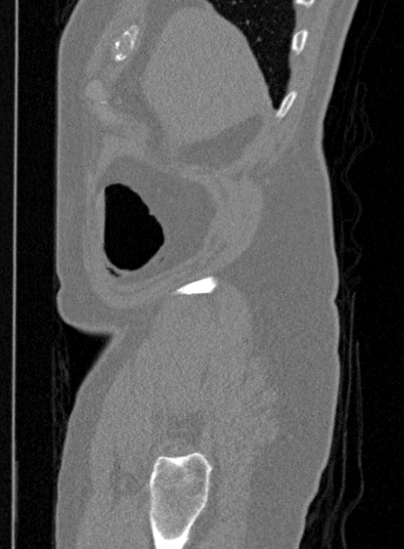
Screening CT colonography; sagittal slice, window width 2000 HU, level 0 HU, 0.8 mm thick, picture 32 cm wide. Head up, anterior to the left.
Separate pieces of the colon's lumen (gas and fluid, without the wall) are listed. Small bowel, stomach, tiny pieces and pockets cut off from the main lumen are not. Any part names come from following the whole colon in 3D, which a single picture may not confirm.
Positions are pixels; a box gives two corners and an outline is an SVG path.
Position: prone (face down), as the fluid layers on the front side.
The plane lies 15 cm right of the midline. One piece of colon lumen.
1. Cecum near the ascending colon: x1=92 y1=184 x2=163 y2=269; 4.3 cm wide; about 15% fluid, untagged (60 HU), up to 12 mm deep, fluid at x1=92 y1=188 x2=106 y2=239.